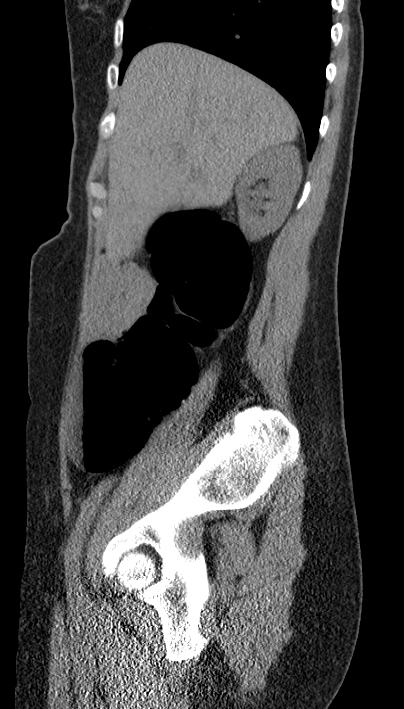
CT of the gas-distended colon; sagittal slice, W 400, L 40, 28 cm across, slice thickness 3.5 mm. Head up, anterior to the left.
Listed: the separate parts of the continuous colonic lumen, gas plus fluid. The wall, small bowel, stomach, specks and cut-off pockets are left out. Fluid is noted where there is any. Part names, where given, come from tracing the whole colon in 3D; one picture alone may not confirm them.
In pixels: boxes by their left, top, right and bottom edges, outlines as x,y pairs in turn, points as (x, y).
Position: prone (lying on the front), as the fluid layers on the anterior side.
The plane lies 7 cm right of the midline. Colon lumen: 3 pieces.
1. Colonic loop: outline (147,327,167,329,183,341,193,357,195,378,174,406,166,411,156,406,158,420,145,412,149,431,135,452,113,467,86,472,74,458,71,428,73,399,69,389,75,383,79,360,91,346,105,343,109,351,103,367,121,368,120,345); 5.2 cm wide; about 10% fluid, untagged (-20 HU), up to 14 mm deep, fluid at (l=69, t=356, r=88, b=472).
2. Colonic loop: (l=152, t=212, r=250, b=327); 4.7 cm wide.
3. Colonic loop: outline (178,316,180,316,181,318,183,316,184,318,204,325,212,331,211,336,204,343,194,343,191,340,187,339,181,335,173,326,173,321); 1.4 cm wide.